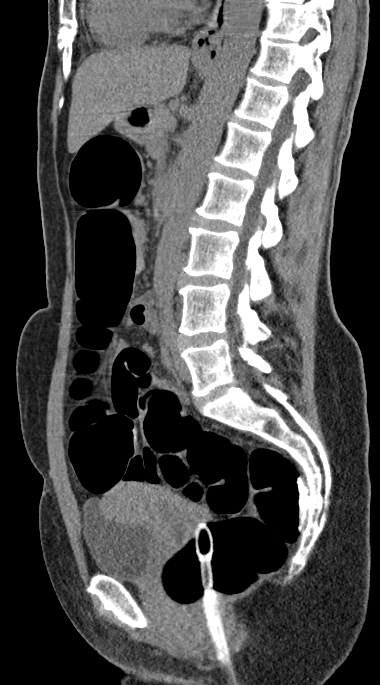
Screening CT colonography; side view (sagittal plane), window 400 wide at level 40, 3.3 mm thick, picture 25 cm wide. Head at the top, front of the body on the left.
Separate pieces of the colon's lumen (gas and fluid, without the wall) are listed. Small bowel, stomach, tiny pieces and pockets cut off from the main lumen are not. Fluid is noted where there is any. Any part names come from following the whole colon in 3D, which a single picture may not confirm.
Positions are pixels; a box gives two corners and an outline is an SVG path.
Position: supine (face up), as the fluid layers on the back side.
The plane lies in the midline. 12 separate pieces of colon lumen.
Hepatic flexure at x1=70 y1=138 x2=139 y2=205: 3.8 cm wide. Transverse colon at x1=70 y1=416 x2=132 y2=491: 3.6 cm wide. Transverse colon at outline M86 407L99 408L101 412V417L95 418L92 421L75 428L72 423L73 417L78 411Z: 1.0 cm wide. Transverse colon at x1=76 y1=211 x2=134 y2=325: 3.9 cm wide. Transverse colon at x1=79 y1=328 x2=108 y2=347: 1.3 cm wide. Transverse colon at x1=79 y1=353 x2=92 y2=369: 0.9 cm wide. Sigmoid colon at outline M161 393H168L176 400L180 419L193 420L201 432L221 437L242 451L245 491L238 509L219 512L211 506L209 491L224 486L228 479L222 476L206 482L194 471L187 446L158 449L149 441L145 420L152 399Z: 2.8 cm wide. Sigmoid colon at x1=161 y1=457 x2=186 y2=485: 1.3 cm wide. Rectum at x1=166 y1=544 x2=201 y2=601: 2.2 cm wide, gas-filled; some tagged residue lies along the wall. Sigmoid colon at x1=186 y1=485 x2=200 y2=498: 0.8 cm wide. Rectum at x1=212 y1=519 x2=284 y2=592: 3.6 cm wide, gas-filled; some tagged residue lies along the wall. Sigmoid colon near the rectum at outline M260 450L271 451L293 468L306 490V508L313 511L305 516L321 521L319 530L296 531L294 539L287 540L268 524L256 497L273 492L276 486L267 484L257 488L253 482L252 457Z: 2.9 cm wide, 20% of it is fluid, tagged (360 HU), fluid at x1=294 y1=477 x2=322 y2=531.